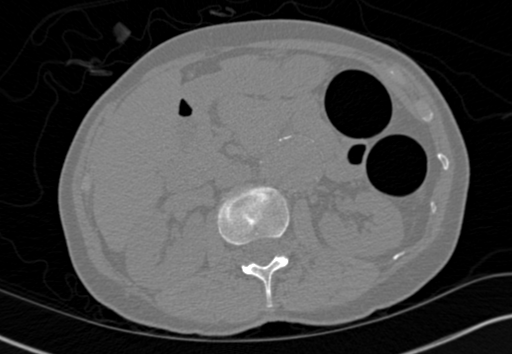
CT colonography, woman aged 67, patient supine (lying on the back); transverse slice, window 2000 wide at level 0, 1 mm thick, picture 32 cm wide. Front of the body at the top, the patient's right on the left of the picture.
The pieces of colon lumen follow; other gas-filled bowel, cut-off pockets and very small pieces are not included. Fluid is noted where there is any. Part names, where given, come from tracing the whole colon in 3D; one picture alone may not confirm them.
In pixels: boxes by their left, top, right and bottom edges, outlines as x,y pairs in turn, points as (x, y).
Level: about 8 cm above the top of the iliac crests. 2 separate pieces of colon lumen.
Transverse colon near the splenic flexure, on the patient's left, at (l=325, t=70, r=391, b=137): 3.9 cm wide. Descending colon near the splenic flexure, on the patient's left, at (l=367, t=135, r=426, b=195): 3.6 cm wide.